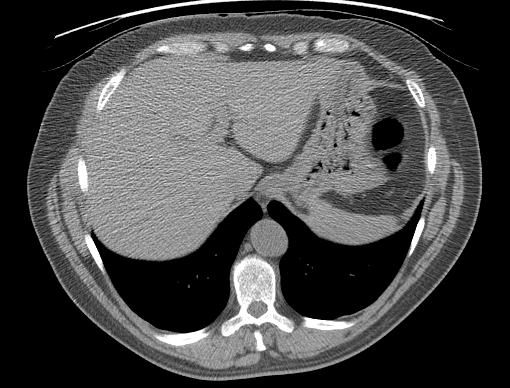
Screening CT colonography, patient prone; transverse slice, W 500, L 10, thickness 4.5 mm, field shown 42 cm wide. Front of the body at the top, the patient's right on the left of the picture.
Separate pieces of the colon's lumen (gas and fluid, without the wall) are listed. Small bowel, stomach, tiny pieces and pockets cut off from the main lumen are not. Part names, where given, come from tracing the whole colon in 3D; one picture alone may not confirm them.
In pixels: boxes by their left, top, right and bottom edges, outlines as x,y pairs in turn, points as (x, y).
Level: about 20 cm above the iliac crests. One piece of colon lumen.
1. Left colic (splenic) flexure, on the patient's left: (l=376, t=121, r=400, b=147); 1.9 cm wide; filled with gas.